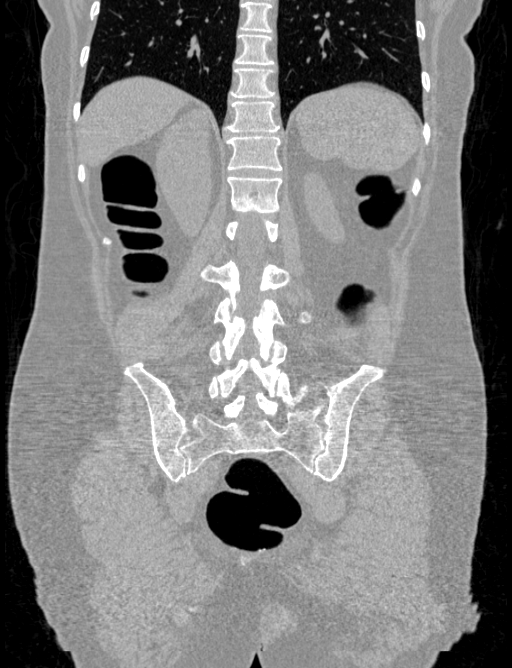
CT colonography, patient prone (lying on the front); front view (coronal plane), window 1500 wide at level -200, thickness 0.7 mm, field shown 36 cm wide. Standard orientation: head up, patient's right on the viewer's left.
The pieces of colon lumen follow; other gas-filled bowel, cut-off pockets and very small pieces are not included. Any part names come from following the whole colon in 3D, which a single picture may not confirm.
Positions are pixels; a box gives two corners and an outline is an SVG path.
The open lumen of the colon shows in 7 places.
1. Hepatic flexure running into the ascending colon, on the patient's right: x1=101 y1=156 x2=156 y2=207; 3.3 cm wide; no fluid.
2. Ascending colon near the hepatic flexure, on the patient's right: x1=107 y1=205 x2=160 y2=227; 1.1 cm wide; no fluid.
3. Ascending colon near the hepatic flexure, on the patient's right: x1=118 y1=230 x2=161 y2=248; 1.2 cm wide; filled with gas.
4. Ascending colon near the cecum, on the patient's right: x1=124 y1=254 x2=167 y2=282; 2.0 cm wide; no fluid.
5. Rectum near the sigmoid colon, across the midline: x1=207 y1=459 x2=300 y2=550; 3.5 cm wide; gas only.
6. Descending colon, on the patient's left: outline M352 285L361 286L364 294L368 299L366 301H361L358 303L354 309L348 308L345 311L340 308L339 301L342 297L344 290L348 286Z; 1.4 cm wide; gas only.
7. Descending colon, on the patient's left: x1=356 y1=176 x2=403 y2=227; 2.1 cm wide; gas-filled, no fluid.